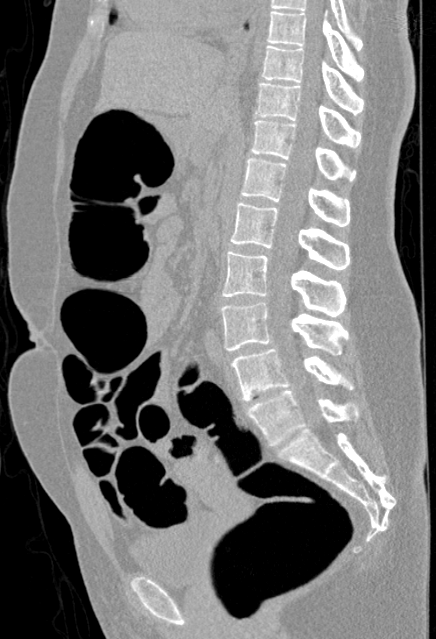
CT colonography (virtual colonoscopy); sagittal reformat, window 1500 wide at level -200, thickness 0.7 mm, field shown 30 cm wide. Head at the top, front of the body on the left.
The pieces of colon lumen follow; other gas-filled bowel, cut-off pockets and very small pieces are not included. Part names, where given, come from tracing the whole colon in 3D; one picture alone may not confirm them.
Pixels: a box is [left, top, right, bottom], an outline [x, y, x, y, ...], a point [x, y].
Position: supine, as the fluid layers on the back side.
The plane lies in the midline. Colon lumen: 6 pieces.
Transverse colon at [61, 289, 146, 373]: 4.9 cm wide, gas-filled, no fluid. Transverse colon running into the hepatic flexure at [69, 109, 173, 280]: 4.8 cm wide, filled with gas. Cecum near the ascending colon at outline [131, 447, 148, 450, 169, 471, 169, 479, 177, 487, 183, 482, 205, 492, 210, 498, 212, 517, 198, 524, 182, 525, 182, 520, 172, 525, 153, 526, 137, 516, 125, 502, 116, 476, 122, 453]: 3.4 cm wide, about 20% fluid, untagged (20 HU), up to 23 mm deep, fluid at [179, 482, 212, 525]. Sigmoid colon at outline [203, 382, 215, 384, 222, 391, 231, 406, 235, 426, 241, 432, 249, 431, 258, 443, 260, 459, 236, 475, 227, 457, 216, 445, 220, 436, 209, 434, 208, 431, 216, 424, 212, 422, 199, 427, 192, 424, 181, 411, 178, 393, 183, 391, 185, 396]: 2.6 cm wide, gas-filled, no fluid. Sigmoid colon at [179, 368, 197, 385]: 0.8 cm wide, gas only. Rectum near the sigmoid colon at outline [265, 463, 277, 464, 326, 491, 347, 513, 351, 536, 311, 579, 264, 598, 251, 614, 237, 617, 226, 608, 214, 582, 213, 561, 220, 542, 264, 504, 315, 502, 305, 495, 257, 496, 239, 486, 243, 478]: 5.8 cm wide, gas only.